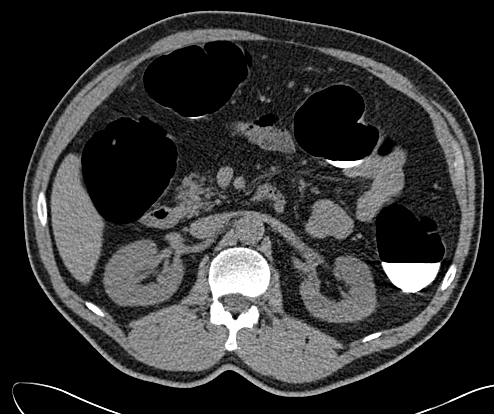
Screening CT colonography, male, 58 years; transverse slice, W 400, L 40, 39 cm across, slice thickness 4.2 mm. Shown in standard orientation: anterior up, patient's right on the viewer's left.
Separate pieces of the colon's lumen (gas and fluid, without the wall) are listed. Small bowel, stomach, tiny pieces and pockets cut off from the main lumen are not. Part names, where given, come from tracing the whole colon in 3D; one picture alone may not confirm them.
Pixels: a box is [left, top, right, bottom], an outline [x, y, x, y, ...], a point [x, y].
The fluid lies against the back wall of the bowel, so the patient is supine (lying on the back).
The slice lies about 10 cm above the iliac crests. Colon lumen: 4 pieces.
1. Ascending colon near the right colic (hepatic) flexure, on the patient's right: [83, 119, 175, 222]; 5.5 cm wide; filled with gas.
2. Transverse colon near the right colic (hepatic) flexure, on the patient's right: [145, 42, 245, 115]; 4.4 cm wide; no fluid.
3. Transverse colon near the left colic (splenic) flexure, on the patient's left: [295, 86, 376, 166]; 4.5 cm wide; 5% of it is fluid, contrast-tagged, about 580 HU, up to 7 mm deep, fluid at [329, 158, 361, 166].
4. Descending colon, on the patient's left: [378, 208, 442, 291]; 4.3 cm wide; about 35% fluid, contrast-tagged, about 750 HU, up to 25 mm deep, fluid at [383, 260, 439, 291].